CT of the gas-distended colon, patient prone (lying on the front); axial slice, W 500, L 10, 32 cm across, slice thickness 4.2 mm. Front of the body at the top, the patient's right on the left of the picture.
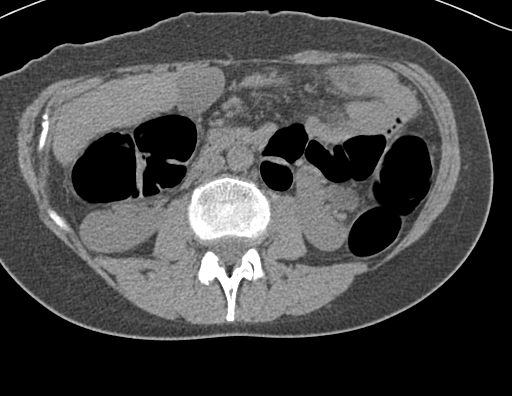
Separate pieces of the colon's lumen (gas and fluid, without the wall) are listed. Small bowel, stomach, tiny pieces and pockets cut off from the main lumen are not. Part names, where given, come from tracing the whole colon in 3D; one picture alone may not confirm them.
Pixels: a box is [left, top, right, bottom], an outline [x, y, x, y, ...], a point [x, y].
Level: about 5 cm above the top of the iliac crests. The open lumen of the colon shows in 4 places.
1. Right colic (hepatic) flexure running into the ascending colon, on the patient's right: [73, 134, 134, 200]; 3.3 cm wide; filled with gas.
2. Right colic (hepatic) flexure, on the patient's right: outline [172, 116, 186, 119, 193, 124, 193, 148, 185, 159, 163, 157, 160, 160, 164, 164, 182, 167, 182, 176, 173, 185, 162, 186, 154, 180, 152, 184, 157, 190, 144, 194, 148, 160, 154, 155, 149, 149, 139, 147, 136, 140, 141, 140, 145, 132, 136, 130, 146, 123]; 2.6 cm wide; gas only.
3. Descending colon, on the patient's left: [350, 210, 398, 254]; 2.4 cm wide; gas only.
4. Transverse colon, on the patient's left: outline [405, 138, 421, 141, 425, 149, 422, 151, 428, 158, 430, 168, 423, 181, 428, 187, 425, 194, 422, 197, 412, 194, 400, 202, 415, 203, 406, 212, 383, 201, 377, 193, 377, 188, 383, 187, 381, 174, 389, 170, 388, 154, 409, 148, 398, 144]; 2.4 cm wide; gas only.
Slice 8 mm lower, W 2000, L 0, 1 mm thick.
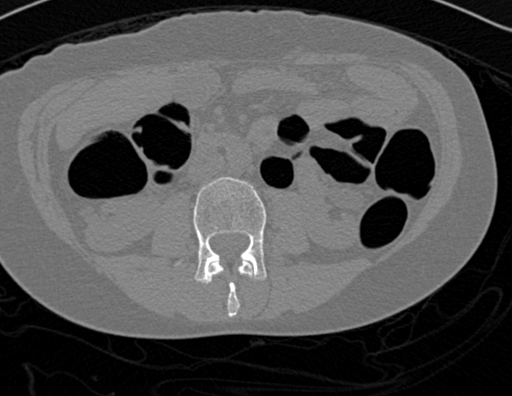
The open lumen of the colon shows in 6 places.
1. Ascending colon near the right colic (hepatic) flexure, on the patient's right: [69, 132, 146, 197]; 3.5 cm wide; gas only.
2. Transverse colon running into the right colic (hepatic) flexure, on the patient's right: outline [147, 115, 162, 117, 184, 134, 189, 134, 189, 152, 187, 158, 178, 167, 173, 168, 167, 163, 158, 163, 149, 158, 143, 146, 138, 145, 134, 140, 132, 135, 140, 134, 143, 130, 141, 125, 135, 125]; 2.5 cm wide; no fluid.
3. Right colic (hepatic) flexure, on the patient's right: [155, 171, 170, 182]; 0.7 cm wide; gas only.
4. Right colic (hepatic) flexure, on the patient's right: [159, 103, 188, 124]; 0.9 cm wide; filled with gas.
5. Descending colon, on the patient's left: [361, 197, 406, 247]; 2.4 cm wide; gas-filled, no fluid.
6. Transverse colon, on the patient's left: [376, 130, 433, 198]; 3.3 cm wide; gas only.
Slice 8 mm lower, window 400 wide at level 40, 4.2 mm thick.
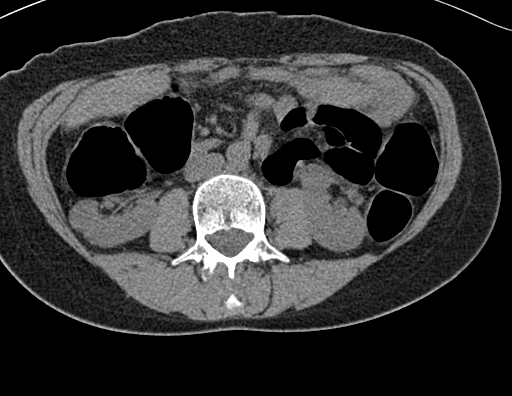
Colon lumen: 5 pieces.
1. Ascending colon near the right colic (hepatic) flexure, on the patient's right: [68, 128, 133, 194]; 3.6 cm wide; filled with gas.
2. Transverse colon running into the right colic (hepatic) flexure, on the patient's right: [126, 98, 191, 171]; 3.3 cm wide; gas-filled, no fluid.
3. Ascending colon near the right colic (hepatic) flexure, on the patient's right: [133, 162, 143, 185]; 0.5 cm wide; gas-filled, no fluid.
4. Descending colon, on the patient's left: [369, 192, 410, 238]; 2.3 cm wide; no fluid.
5. Transverse colon, on the patient's left: [376, 137, 437, 193]; 3.2 cm wide; filled with gas.